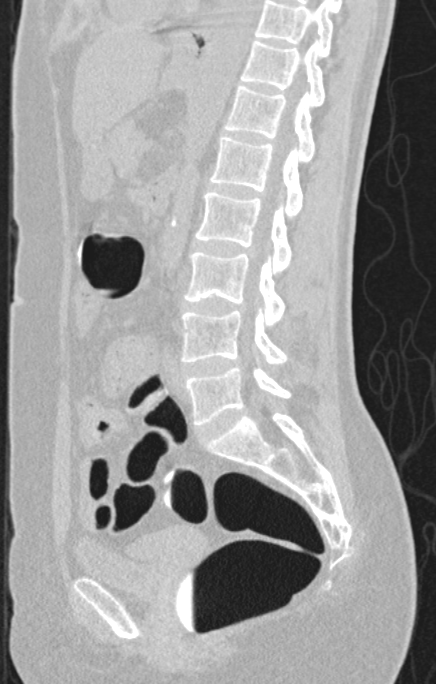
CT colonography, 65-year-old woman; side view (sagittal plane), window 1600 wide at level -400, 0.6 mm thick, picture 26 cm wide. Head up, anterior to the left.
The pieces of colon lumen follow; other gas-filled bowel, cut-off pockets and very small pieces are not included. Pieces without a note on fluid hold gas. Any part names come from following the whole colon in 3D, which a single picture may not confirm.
Boxes give (left top right bottom), outlines (x y x y ...) and points (x y), in pixels.
Position: prone (lying on the front), as the fluid layers on the front side.
The plane lies in the midline. 4 separate pieces of colon lumen.
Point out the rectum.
Outline (242 541 272 543 309 554 319 561 318 570 281 607 207 631 187 631 175 612 177 591 181 587 195 590 200 565 222 547), 4.4 cm wide, fluid fills about 10%, contrast-tagged, about 690 HU, up to 13 mm deep, fluid at (174 587 196 631).
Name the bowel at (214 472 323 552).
Upper rectum or lowest sigmoid colon, 3.0 cm wide.
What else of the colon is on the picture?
Transverse colon, (78 235 143 297), 2.8 cm wide, under 5% fluid, tagged (320 HU), up to 4 mm deep, fluid at (78 244 83 264).
Sigmoid colon, (164 471 206 522), 2.3 cm wide, 15% of it is fluid, contrast-tagged, about 360 HU, up to 6 mm deep, fluid at (164 472 174 507).